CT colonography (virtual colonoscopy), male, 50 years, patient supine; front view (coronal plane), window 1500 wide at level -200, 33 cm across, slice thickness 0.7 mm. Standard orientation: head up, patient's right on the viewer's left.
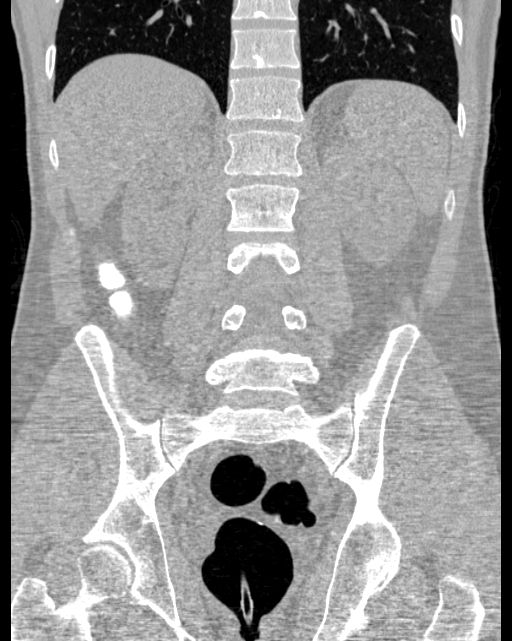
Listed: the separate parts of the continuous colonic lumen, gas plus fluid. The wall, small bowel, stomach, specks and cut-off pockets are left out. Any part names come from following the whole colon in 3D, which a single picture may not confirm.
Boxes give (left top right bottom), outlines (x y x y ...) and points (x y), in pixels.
5 separate pieces of colon lumen.
Ascending colon, on the patient's right, at (99 264 123 288): 1.3 cm wide, fluid-filled, almost no gas, tagged bright, near 2370 HU. Ascending colon, on the patient's right, at (109 290 132 316): 1.4 cm wide, fluid-filled, almost no gas, contrast-tagged, about 2090 HU. Rectum, near the midline, at outline (232 518 244 518 270 529 286 545 291 558 291 580 280 600 260 616 258 638 253 640 242 636 238 615 209 589 202 574 205 560 215 551 217 533) (without the non-lumen island at outline (243 570 249 583 251 596 254 601 255 607 252 620 253 623 250 628 246 627 241 612 237 611 240 600 239 580 241 572)): 3.4 cm wide, gas only. Rectosigmoid region, near the midline, at (211 456 264 505): 3.1 cm wide, gas only. Sigmoid colon, near the midline, at (262 482 314 526): 2.2 cm wide, gas only.